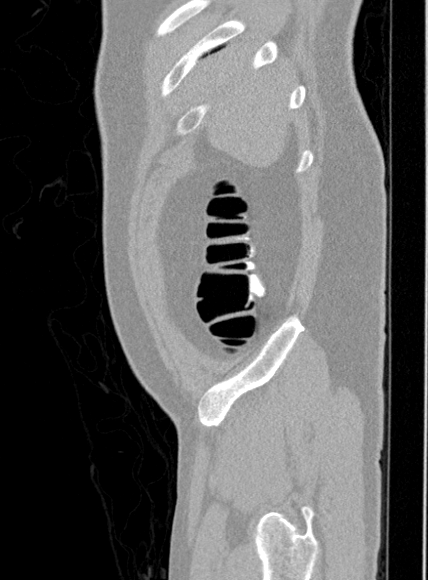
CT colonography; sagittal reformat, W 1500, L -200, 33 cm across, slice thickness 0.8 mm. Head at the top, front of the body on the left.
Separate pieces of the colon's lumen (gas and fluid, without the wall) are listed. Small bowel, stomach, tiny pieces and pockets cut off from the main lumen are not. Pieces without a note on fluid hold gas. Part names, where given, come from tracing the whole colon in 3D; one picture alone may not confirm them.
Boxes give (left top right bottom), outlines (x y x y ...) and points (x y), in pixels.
The fluid lies against the posterior wall of the bowel, so the patient is supine.
The plane lies 15 cm right of the midline. 8 separate pieces of colon lumen.
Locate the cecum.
Cecum near the ascending colon, (197 274 263 322), 3.0 cm wide, fluid fills about 10%, tagged bright, near 800 HU, up to 14 mm deep, fluid at (246 275 263 299); (210 316 254 337), 1.5 cm wide; (221 339 244 344), 0.4 cm wide.
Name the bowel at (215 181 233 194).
Ascending colon, 0.8 cm wide.
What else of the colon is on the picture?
Upper cecum or lowest ascending colon, (206 243 252 262), 1.2 cm wide, 5% of it is fluid, contrast-tagged, about 290 HU, up to 5 mm deep, fluid at (247 247 252 255).
Ascending colon, (207 197 246 218), 1.6 cm wide.
Ascending colon, (207 223 247 237), 1.2 cm wide.
Upper cecum or lowest ascending colon, (225 262 253 269), 0.6 cm wide, about 40% fluid, contrast-tagged, about 620 HU, up to 8 mm deep, fluid at (244 263 253 269).